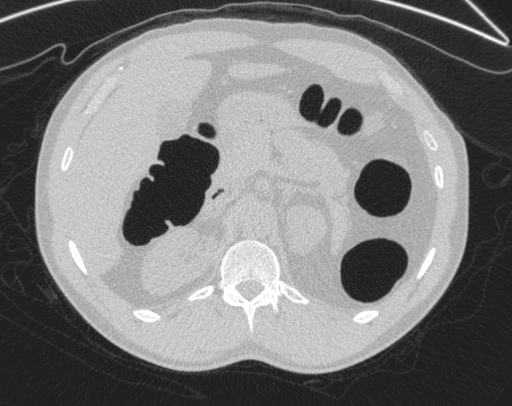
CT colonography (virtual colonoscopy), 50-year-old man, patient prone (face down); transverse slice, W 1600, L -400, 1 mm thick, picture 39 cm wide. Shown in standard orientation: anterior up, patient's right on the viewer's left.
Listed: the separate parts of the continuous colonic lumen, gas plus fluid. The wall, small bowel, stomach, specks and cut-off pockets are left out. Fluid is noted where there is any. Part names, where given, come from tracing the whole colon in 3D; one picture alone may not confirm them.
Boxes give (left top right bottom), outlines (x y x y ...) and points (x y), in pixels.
Level: about 15 cm above the iliac crests. Colon lumen: 6 pieces.
Transverse colon running into the hepatic flexure, on the patient's right, at outline (184 135 217 151 217 164 209 174 202 203 188 222 177 225 166 218 165 231 143 244 134 244 123 232 134 193 140 190 143 179 155 180 150 173 152 166 165 165 158 157 161 145): 4.0 cm wide. Transverse colon near the hepatic flexure, on the patient's right, at (199 124 214 136): 0.8 cm wide. Transverse colon, on the patient's left, at outline (313 85 319 86 322 92 322 101 319 107 320 113 332 99 337 99 340 104 334 119 325 126 319 124 316 119 307 119 300 111 300 103 303 94): 1.5 cm wide. Transverse colon, on the patient's left, at (338 109 361 133): 1.5 cm wide. Descending colon, on the patient's left, at (341 239 406 301): 4.1 cm wide. Transverse colon, on the patient's left, at (355 160 410 216): 4.0 cm wide.